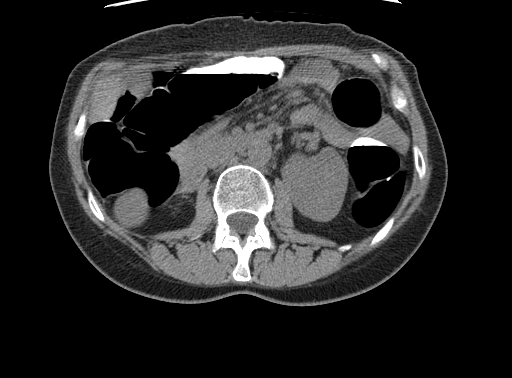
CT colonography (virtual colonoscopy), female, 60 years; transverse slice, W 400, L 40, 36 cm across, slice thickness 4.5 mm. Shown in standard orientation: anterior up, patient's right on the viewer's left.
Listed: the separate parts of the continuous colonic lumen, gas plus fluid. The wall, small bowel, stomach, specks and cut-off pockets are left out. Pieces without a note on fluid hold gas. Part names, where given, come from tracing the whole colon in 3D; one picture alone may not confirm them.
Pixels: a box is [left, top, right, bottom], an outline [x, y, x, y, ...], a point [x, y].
Patient prone: fluid settles along the front wall.
Height: about 9 cm above the top of the iliac crests. Colon lumen: 6 pieces.
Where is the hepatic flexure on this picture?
Hepatic flexure running into the ascending colon, on the patient's right, outline [100, 123, 111, 124, 117, 133, 112, 139, 126, 144, 133, 156, 156, 154, 168, 157, 168, 170, 175, 168, 177, 176, 173, 188, 160, 202, 152, 202, 151, 191, 143, 184, 111, 192, 105, 192, 95, 184, 89, 167, 99, 147, 86, 157, 85, 140, 91, 127], 3.0 cm wide; on the patient's right, outline [126, 129, 145, 138, 152, 139, 163, 144, 166, 150, 138, 147, 133, 139, 125, 133, 124, 130], 0.8 cm wide; transverse colon running into the hepatic flexure, on the patient's right, outline [233, 58, 253, 60, 268, 69, 274, 79, 264, 86, 259, 79, 255, 80, 253, 90, 236, 104, 213, 112, 172, 144, 126, 124, 126, 118, 139, 104, 156, 97, 155, 91, 163, 91, 178, 104, 169, 85, 183, 72], 3.3 cm wide, about 15% fluid, tagged (700 HU), up to 13 mm deep, fluid at [183, 58, 271, 76].
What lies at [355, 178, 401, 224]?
Descending colon, 1.9 cm wide.
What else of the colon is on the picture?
Transverse colon, on the patient's left, [333, 80, 377, 124], 2.7 cm wide.
Descending colon, on the patient's left, [349, 138, 397, 178], 2.5 cm wide, fluid fills about 15%, tagged bright, near 800 HU, up to 8 mm deep, fluid at [351, 138, 385, 148].